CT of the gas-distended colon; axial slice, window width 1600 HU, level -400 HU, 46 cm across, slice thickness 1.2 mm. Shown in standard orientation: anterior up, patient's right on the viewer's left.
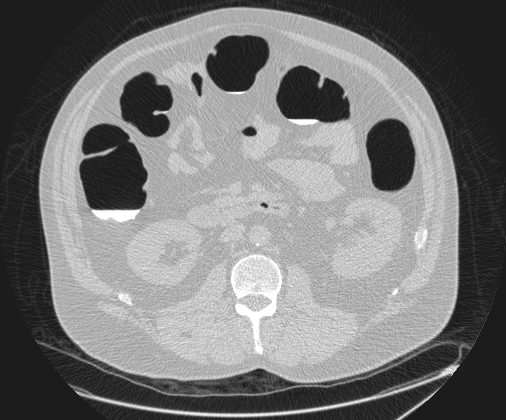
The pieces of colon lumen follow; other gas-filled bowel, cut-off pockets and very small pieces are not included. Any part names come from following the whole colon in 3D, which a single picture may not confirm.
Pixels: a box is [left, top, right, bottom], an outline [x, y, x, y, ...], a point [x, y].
The fluid lies against the posterior wall of the bowel, so the patient is supine (face up).
The slice lies about 10 cm above the top of the iliac crests. Colon lumen: 5 pieces.
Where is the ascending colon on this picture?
On the patient's right, [80, 124, 146, 221], 5.3 cm wide, 10% of it is fluid, tagged bright, near 1020 HU, up to 13 mm deep, fluid at [93, 208, 138, 221].
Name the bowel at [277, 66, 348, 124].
Transverse colon, 3.9 cm wide, 5% of it is fluid, tagged (1070 HU), up to 6 mm deep, fluid at [290, 118, 316, 124].
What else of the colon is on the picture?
Transverse colon, on the patient's right, [120, 73, 171, 136], 3.3 cm wide, gas-filled, no fluid.
Transverse colon, near the midline, [207, 36, 268, 90], 4.1 cm wide, gas-filled; some tagged residue lies along the wall.
Descending colon, on the patient's left, [366, 119, 414, 190], 4.1 cm wide, no fluid.
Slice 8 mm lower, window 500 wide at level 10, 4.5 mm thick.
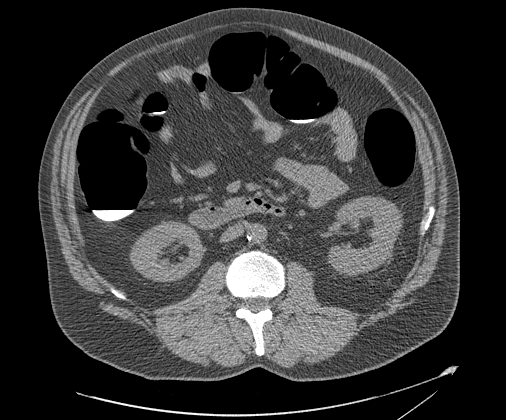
8 separate pieces of colon lumen.
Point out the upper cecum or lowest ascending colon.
Ascending colon near the cecum, on the patient's right, [104, 113, 118, 119], 0.6 cm wide, filled with gas; on the patient's right, [134, 132, 146, 150], 0.9 cm wide, gas only.
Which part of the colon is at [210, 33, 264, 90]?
Transverse colon, 4.2 cm wide, gas-filled, no fluid.
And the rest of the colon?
Ascending colon, on the patient's right, [78, 123, 145, 220], 5.3 cm wide, 5% of it is fluid, contrast-tagged, about 1110 HU, up to 12 mm deep, fluid at [93, 208, 131, 220].
Transverse colon, on the patient's right, [142, 118, 159, 126], 0.8 cm wide, filled with gas.
Transverse colon, on the patient's right, [143, 97, 165, 111], 1.2 cm wide, gas-filled; some tagged residue lies along the wall.
Transverse colon, on the patient's left, outline [271, 37, 283, 42, 287, 48, 275, 61, 275, 66, 290, 53, 298, 60, 286, 74, 286, 80, 303, 65, 316, 70, 323, 79, 325, 88, 313, 105, 316, 110, 329, 93, 333, 96, 331, 107, 315, 115, 311, 121, 294, 122, 280, 113, 272, 103, 275, 89, 266, 81, 271, 71, 267, 62], 3.7 cm wide, a little fluid, tagged bright, near 810 HU, up to 5 mm deep, fluid at [302, 118, 313, 122].
Descending colon, on the patient's left, [365, 110, 413, 183], 4.4 cm wide, gas-filled, no fluid.
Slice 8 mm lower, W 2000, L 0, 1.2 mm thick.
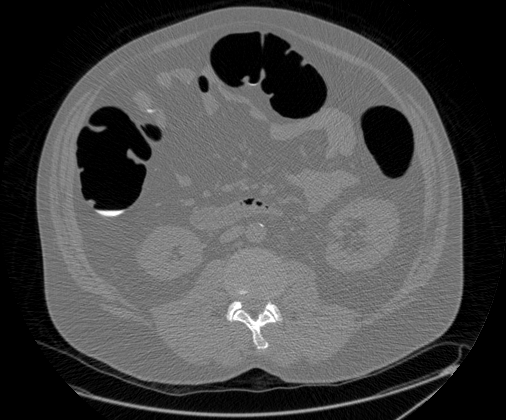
4 separate pieces of colon lumen.
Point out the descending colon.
On the patient's left, [362, 106, 412, 177], 4.3 cm wide, gas only.
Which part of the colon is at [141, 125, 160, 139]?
Upper cecum or lowest ascending colon, 1.0 cm wide, no fluid.
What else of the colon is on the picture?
Ascending colon near the cecum, on the patient's right, [77, 107, 150, 215], 4.9 cm wide, a little fluid, contrast-tagged, about 910 HU, up to 6 mm deep, fluid at [97, 209, 123, 215].
Transverse colon, across the midline, outline [254, 32, 259, 33, 262, 48, 268, 34, 285, 41, 289, 47, 283, 53, 295, 52, 301, 57, 301, 67, 308, 64, 321, 77, 326, 94, 317, 110, 302, 117, 278, 112, 270, 101, 274, 93, 262, 88, 266, 78, 263, 67, 255, 82, 250, 82, 247, 74, 237, 86, 220, 78, 211, 63, 215, 44, 231, 34], 4.5 cm wide, no fluid.